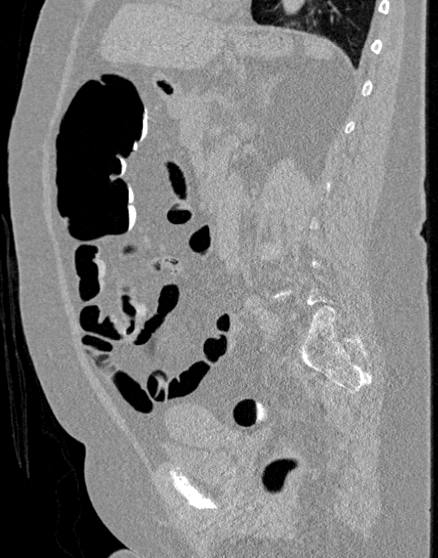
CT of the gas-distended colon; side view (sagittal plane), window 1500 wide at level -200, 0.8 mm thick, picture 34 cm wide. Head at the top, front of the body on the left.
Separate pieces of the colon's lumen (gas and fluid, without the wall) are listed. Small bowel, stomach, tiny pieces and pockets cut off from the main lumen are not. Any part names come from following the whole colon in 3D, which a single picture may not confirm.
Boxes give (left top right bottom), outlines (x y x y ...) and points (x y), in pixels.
The fluid lies against the back wall of the bowel, so the patient is supine (face up).
The plane lies 3 cm left of the midline. 3 separate pieces of colon lumen.
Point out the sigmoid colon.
(234 399 264 425), 1.9 cm wide, 25% of it is fluid, contrast-tagged, about 520 HU, up to 9 mm deep, fluid at (254 402 264 420).
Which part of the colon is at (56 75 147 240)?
Transverse colon, 5.6 cm wide, under 5% fluid, tagged (1070 HU), up to 6 mm deep, fluid at (140 108 147 138) and (127 188 134 228).
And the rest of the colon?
Rectum, outline (279 460 292 461 294 463 294 467 290 469 289 468 287 470 283 478 282 484 278 489 276 488 275 490 270 490 263 481 263 477 265 474 264 471 266 470 266 467 270 464), 1.6 cm wide, gas only.